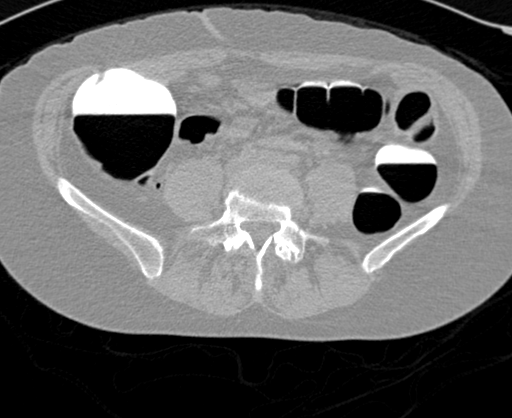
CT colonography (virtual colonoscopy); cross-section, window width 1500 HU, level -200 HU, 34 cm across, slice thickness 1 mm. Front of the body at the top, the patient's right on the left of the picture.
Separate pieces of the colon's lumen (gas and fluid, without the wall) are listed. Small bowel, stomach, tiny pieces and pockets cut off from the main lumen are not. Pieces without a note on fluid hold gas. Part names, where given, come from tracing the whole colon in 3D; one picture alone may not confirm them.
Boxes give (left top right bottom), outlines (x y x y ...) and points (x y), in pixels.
Position: prone, as the fluid layers on the front side.
Level: about 1 cm below the iliac crests. The open lumen of the colon shows in 7 places.
1. Colonic loop, on the patient's right: (73 68 175 179); 6.2 cm wide; fluid fills about 45%, contrast-tagged, about 750 HU, up to 33 mm deep, fluid at (73 68 175 117).
2. Colonic loop, near the midline: (278 89 293 110); 1.0 cm wide.
3. Colonic loop, on the patient's left: (297 80 381 133); 3.3 cm wide; about 10% fluid, contrast-tagged, about 400 HU, fluid at (300 80 361 93).
4. Colonic loop, on the patient's left: (353 194 400 232); 2.5 cm wide; gas-filled; some tagged residue lies along the wall.
5. Colonic loop, on the patient's left: (376 145 436 201); 3.1 cm wide; about 35% fluid, tagged bright, near 710 HU, up to 15 mm deep, fluid at (376 145 434 167).
6. Colonic loop, on the patient's left: (396 93 429 128); 1.6 cm wide.
7. Colonic loop, on the patient's left: (415 126 433 140); 0.6 cm wide.